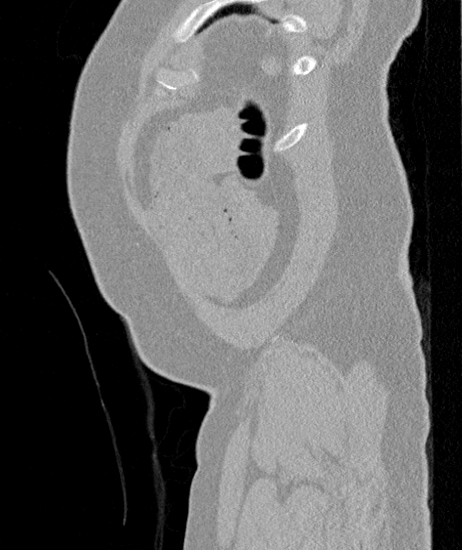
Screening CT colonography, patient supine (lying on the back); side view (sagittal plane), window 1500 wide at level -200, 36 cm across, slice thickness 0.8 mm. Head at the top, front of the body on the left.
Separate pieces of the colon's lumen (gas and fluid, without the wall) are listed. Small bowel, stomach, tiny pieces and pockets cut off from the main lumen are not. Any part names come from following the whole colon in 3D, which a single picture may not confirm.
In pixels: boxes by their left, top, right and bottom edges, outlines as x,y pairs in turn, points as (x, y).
The plane lies 15 cm left of the midline. Colon lumen: 2 pieces.
Descending colon at (l=238, t=139, r=262, b=177): 1.7 cm wide, gas only. Descending colon at (l=240, t=105, r=264, b=135): 1.3 cm wide, no fluid.